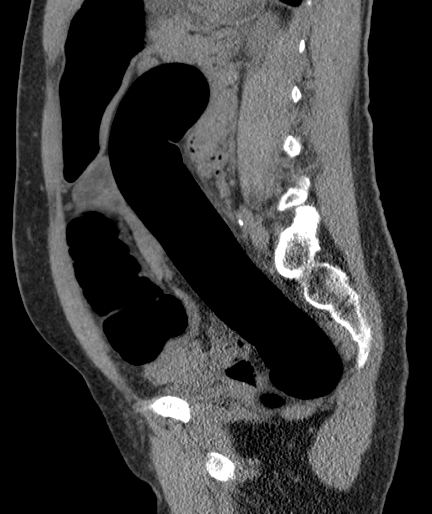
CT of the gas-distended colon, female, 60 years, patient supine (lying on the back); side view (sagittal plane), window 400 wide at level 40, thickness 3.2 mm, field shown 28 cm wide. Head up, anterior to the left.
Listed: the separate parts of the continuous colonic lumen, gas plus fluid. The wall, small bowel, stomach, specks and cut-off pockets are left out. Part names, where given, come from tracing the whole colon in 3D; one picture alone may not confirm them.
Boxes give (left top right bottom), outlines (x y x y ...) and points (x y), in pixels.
The plane lies 4 cm left of the midline. 3 separate pieces of colon lumen.
Transverse colon at outline (92 216 99 217 111 228 115 239 135 263 136 277 156 291 118 303 107 311 97 310 77 275 76 262 85 261 90 255 75 257 71 252 74 243 69 242 68 236 73 221): 3.4 cm wide, no fluid. Transverse colon at outline (165 297 171 297 179 303 184 316 182 330 165 338 141 362 127 360 111 342 105 323 139 303 148 302 159 306): 3.1 cm wide, gas only. Sigmoid colon near the rectum at outline (169 65 196 70 205 84 206 95 196 118 178 139 166 136 163 141 176 148 181 164 245 258 327 342 338 371 334 382 322 393 297 396 278 386 270 375 252 375 254 363 266 361 258 344 228 323 200 295 118 184 111 159 111 138 122 102 141 77): 4.3 cm wide, a trace of fluid.